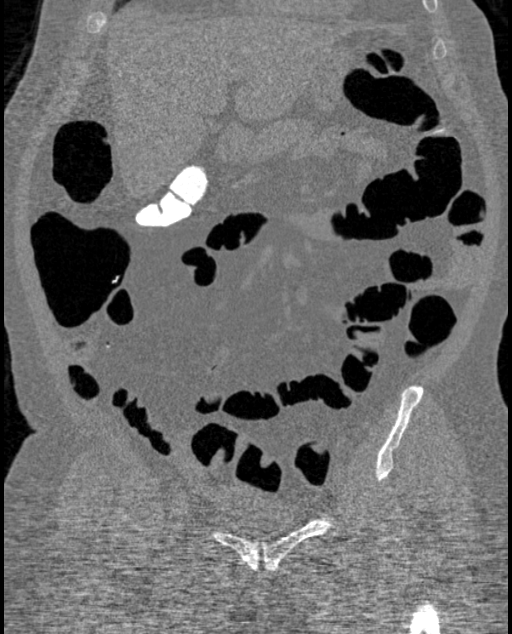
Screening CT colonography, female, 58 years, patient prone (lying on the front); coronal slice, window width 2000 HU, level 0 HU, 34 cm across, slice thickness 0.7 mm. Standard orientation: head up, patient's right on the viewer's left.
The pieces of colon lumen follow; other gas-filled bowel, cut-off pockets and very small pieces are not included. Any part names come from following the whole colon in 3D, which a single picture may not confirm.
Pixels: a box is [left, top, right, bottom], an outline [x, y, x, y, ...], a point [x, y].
11 separate pieces of colon lumen.
1. Colon, on the patient's right: [31, 212, 128, 326]; 5.1 cm wide; no fluid.
2. Colon, on the patient's right: [53, 121, 111, 201]; 3.8 cm wide; gas-filled, no fluid.
3. Colon, on the patient's right: outline [189, 166, 200, 167, 206, 177, 204, 192, 191, 206, 189, 214, 166, 226, 144, 226, 138, 223, 137, 213, 150, 204, 158, 205, 171, 191, 170, 187, 174, 179]; 2.1 cm wide; filled with fluid, tagged (1320 HU).
4. Colon, on the patient's right: outline [211, 423, 217, 424, 229, 432, 236, 434, 232, 445, 232, 456, 228, 461, 225, 460, 227, 452, 222, 445, 214, 452, 207, 464, 199, 460, 192, 448, 194, 435]; 1.7 cm wide; gas only.
5. Colon, near the midline: outline [250, 445, 256, 447, 261, 452, 258, 461, 261, 468, 267, 468, 275, 463, 280, 470, 276, 490, 265, 490, 250, 481, 238, 477, 237, 468, 240, 459]; 1.5 cm wide; gas only.
6. Colon, on the patient's left: outline [304, 445, 307, 445, 307, 447, 309, 447, 320, 457, 327, 452, 328, 462, 322, 483, 320, 484, 311, 483, 302, 470, 296, 466, 295, 462, 298, 451, 300, 447]; 1.6 cm wide; gas-filled, no fluid.
7. Colon, on the patient's left: outline [428, 137, 452, 137, 459, 149, 460, 186, 444, 210, 414, 221, 405, 216, 404, 223, 395, 224, 396, 233, 391, 237, 355, 238, 338, 233, 332, 219, 338, 215, 344, 219, 347, 206, 354, 205, 358, 215, 371, 216, 362, 198, 375, 179, 382, 181, 385, 176, 405, 170, 414, 182, 419, 180, 415, 161, 426, 158, 416, 153, 417, 148]; 2.9 cm wide; gas-filled, no fluid.
8. Colon, on the patient's left: outline [358, 69, 374, 79, 389, 76, 409, 79, 432, 99, 437, 123, 425, 130, 422, 129, 427, 120, 425, 113, 417, 115, 410, 124, 399, 124, 372, 117, 354, 106, 345, 94, 344, 84, 347, 75]; 2.9 cm wide; gas-filled, no fluid.
9. Colon, on the patient's left: [367, 53, 387, 72]; 0.6 cm wide; no fluid.
10. Colon, on the patient's left: [383, 50, 402, 71]; 0.7 cm wide; gas-filled, no fluid.
11. Colon, on the patient's left: outline [430, 296, 444, 299, 449, 305, 455, 321, 441, 341, 427, 346, 423, 351, 409, 354, 406, 351, 407, 342, 421, 343, 409, 326, 413, 308, 421, 299]; 2.7 cm wide; filled with gas.